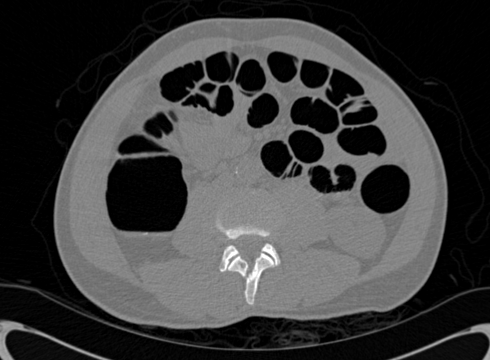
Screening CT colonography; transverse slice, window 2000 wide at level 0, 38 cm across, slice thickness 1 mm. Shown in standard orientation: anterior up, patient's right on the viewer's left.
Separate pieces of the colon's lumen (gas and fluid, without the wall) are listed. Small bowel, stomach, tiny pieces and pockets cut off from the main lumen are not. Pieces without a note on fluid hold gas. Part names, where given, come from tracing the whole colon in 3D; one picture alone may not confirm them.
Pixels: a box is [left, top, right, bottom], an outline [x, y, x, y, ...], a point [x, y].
Patient supine: fluid settles along the back wall.
The slice lies about 3 cm above the iliac crests. Colon lumen: 4 pieces.
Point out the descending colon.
On the patient's left, [361, 165, 408, 212], 3.5 cm wide.
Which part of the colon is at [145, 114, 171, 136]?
Transverse colon, 1.1 cm wide.
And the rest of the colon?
Cecum near the ascending colon, on the patient's right, [106, 156, 186, 239], 6.2 cm wide, fluid fills about 5%, not tagged, about 20 HU, up to 8 mm deep, fluid at [123, 230, 169, 239].
Cecum near the ascending colon, on the patient's right, outline [132, 136, 142, 136, 164, 150, 142, 150, 127, 153, 120, 152, 119, 146, 121, 143], 1.2 cm wide.
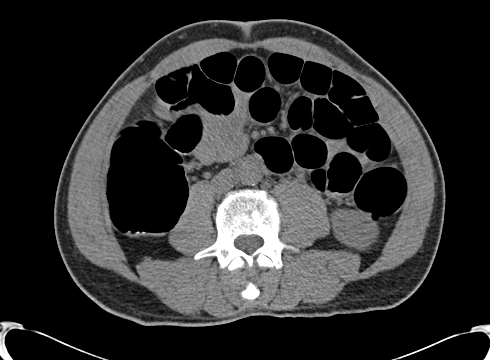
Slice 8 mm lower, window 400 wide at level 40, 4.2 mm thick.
3 separate pieces of colon lumen.
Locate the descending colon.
On the patient's left, [356, 168, 404, 218], 3.4 cm wide.
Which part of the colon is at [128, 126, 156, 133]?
Cecum near the ascending colon, 0.6 cm wide.
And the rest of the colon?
Cecum near the ascending colon, on the patient's right, [110, 138, 187, 231], 5.2 cm wide.
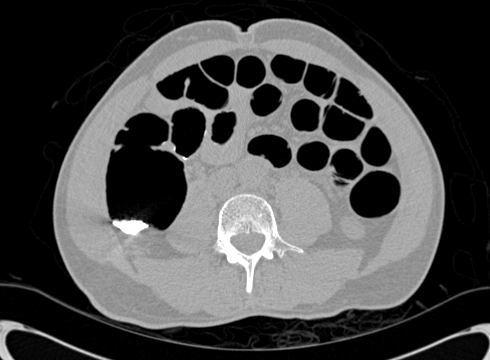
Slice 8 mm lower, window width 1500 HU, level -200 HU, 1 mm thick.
The open lumen of the colon shows in 2 places.
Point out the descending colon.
On the patient's left, [350, 171, 399, 216], 3.3 cm wide.
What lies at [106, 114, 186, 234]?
Cecum near the ascending colon, 5.8 cm wide, 5% of it is fluid, contrast-tagged, about 2490 HU, up to 13 mm deep, fluid at [113, 218, 147, 234].